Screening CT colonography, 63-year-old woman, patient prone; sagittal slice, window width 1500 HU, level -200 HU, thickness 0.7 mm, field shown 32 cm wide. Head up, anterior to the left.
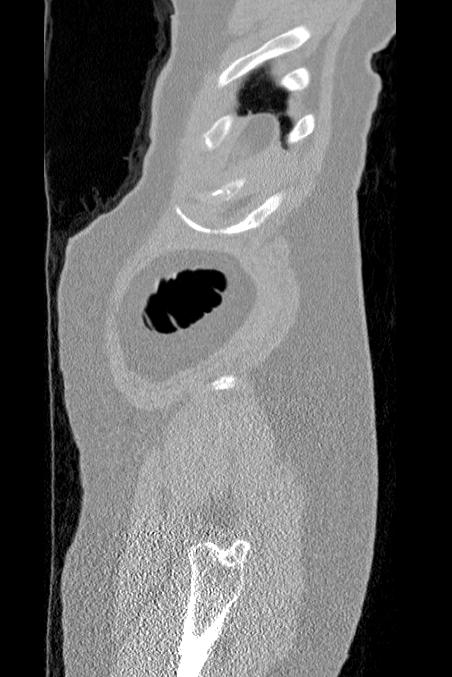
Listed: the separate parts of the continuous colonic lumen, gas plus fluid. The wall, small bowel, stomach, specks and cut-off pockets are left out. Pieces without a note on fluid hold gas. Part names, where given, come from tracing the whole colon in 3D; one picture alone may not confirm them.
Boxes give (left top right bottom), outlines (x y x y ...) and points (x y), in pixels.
The plane lies 13 cm left of the midline. Colon lumen: one piece.
Transverse colon at (146 270 225 332): 3.1 cm wide.